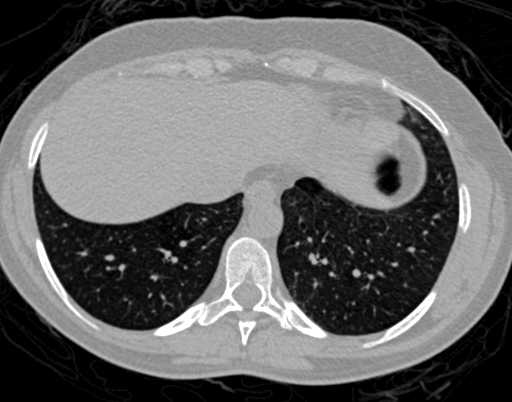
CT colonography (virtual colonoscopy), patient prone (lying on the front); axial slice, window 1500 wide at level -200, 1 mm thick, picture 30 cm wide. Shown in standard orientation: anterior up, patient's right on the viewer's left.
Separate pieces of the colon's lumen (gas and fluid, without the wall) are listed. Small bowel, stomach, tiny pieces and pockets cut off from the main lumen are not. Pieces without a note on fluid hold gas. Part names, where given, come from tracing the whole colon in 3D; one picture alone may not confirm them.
Positions are pixels; a box gives two corners and an outline is an SVG path.
The slice lies about 22 cm above the top of the iliac crests. One piece of colon lumen.
1. Splenic flexure, on the patient's left: x1=378 y1=160 x2=398 y2=192; 1.0 cm wide.